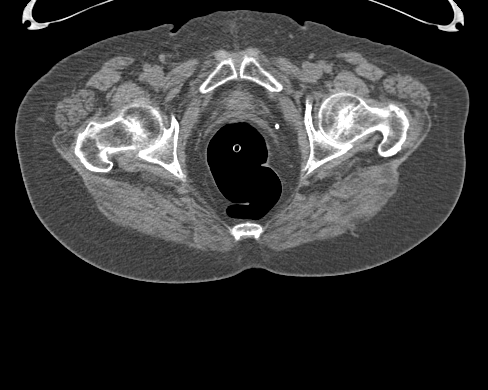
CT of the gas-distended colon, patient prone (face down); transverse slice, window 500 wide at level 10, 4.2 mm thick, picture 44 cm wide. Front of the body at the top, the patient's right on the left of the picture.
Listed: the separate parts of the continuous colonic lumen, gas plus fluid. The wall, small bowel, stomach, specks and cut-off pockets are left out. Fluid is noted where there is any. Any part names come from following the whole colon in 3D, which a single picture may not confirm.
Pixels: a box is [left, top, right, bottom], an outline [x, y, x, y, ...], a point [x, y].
Height: about 14 cm below the top of the iliac crests. Colon lumen: one piece.
1. Rectum, near the midline: [208, 124, 280, 218]; 4.8 cm wide.